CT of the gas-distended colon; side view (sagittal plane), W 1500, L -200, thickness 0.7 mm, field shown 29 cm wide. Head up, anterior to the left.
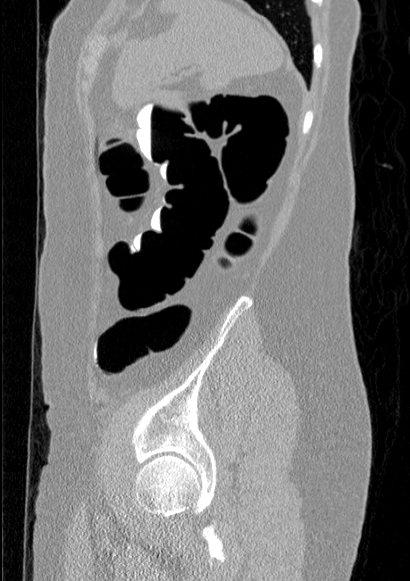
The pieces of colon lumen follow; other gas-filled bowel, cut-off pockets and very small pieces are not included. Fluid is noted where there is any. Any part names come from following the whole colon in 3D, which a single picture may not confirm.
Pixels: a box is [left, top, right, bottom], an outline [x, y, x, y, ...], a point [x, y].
Position: prone (lying on the front), as the fluid layers on the front side.
The plane lies 10 cm left of the midline. Colon lumen: 7 pieces.
| Part | Place | Width | Content |
| --- | --- | --- | --- |
| junction of the sigmoid and descending colon | outline [173, 306, 189, 309, 189, 318, 171, 346, 155, 351, 147, 346, 146, 354, 136, 357, 120, 371, 112, 372, 96, 365, 95, 342, 110, 327, 124, 318, 145, 317] | 2.8 cm | under 5% fluid, tagged (350 HU), up to 4 mm deep, fluid at [94, 343, 98, 366] |
| transverse colon | [99, 143, 148, 196] | 2.5 cm | gas |
| transverse colon | outline [147, 106, 184, 116, 180, 120, 193, 132, 182, 134, 206, 143, 209, 155, 217, 161, 228, 205, 223, 221, 209, 238, 211, 245, 200, 250, 201, 261, 191, 276, 184, 277, 182, 286, 173, 293, 166, 292, 156, 303, 129, 309, 120, 301, 120, 279, 109, 263, 109, 252, 115, 244, 124, 242, 133, 255, 141, 250, 131, 248, 138, 234, 162, 233, 153, 228, 152, 217, 158, 208, 173, 207, 167, 203, 167, 192, 182, 190, 185, 185, 171, 184, 163, 178, 161, 167, 170, 162, 167, 158, 157, 162, 140, 148, 137, 116] | 3.9 cm | fluid fills about 10%, tagged bright, near 1610 HU, up to 12 mm deep, fluid at [137, 106, 153, 158], [161, 164, 168, 180], [152, 208, 162, 230] and [131, 234, 142, 250] |
| transverse colon | [120, 197, 141, 210] | 0.8 cm | gas |
| descending colon running into the splenic flexure | outline [219, 94, 223, 98, 271, 97, 286, 116, 288, 132, 284, 136, 283, 154, 263, 191, 248, 201, 239, 201, 232, 195, 222, 166, 223, 148, 242, 125, 236, 123, 226, 133, 228, 122, 223, 120, 221, 133, 214, 138, 206, 130, 198, 130, 193, 121, 191, 106, 198, 102, 208, 106] | 3.8 cm | gas |
| descending colon | [226, 233, 251, 254] | 1.4 cm | gas |
| descending colon | [242, 221, 254, 232] | 0.7 cm | gas |